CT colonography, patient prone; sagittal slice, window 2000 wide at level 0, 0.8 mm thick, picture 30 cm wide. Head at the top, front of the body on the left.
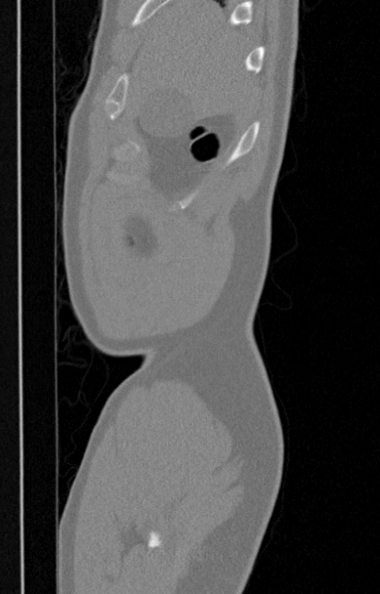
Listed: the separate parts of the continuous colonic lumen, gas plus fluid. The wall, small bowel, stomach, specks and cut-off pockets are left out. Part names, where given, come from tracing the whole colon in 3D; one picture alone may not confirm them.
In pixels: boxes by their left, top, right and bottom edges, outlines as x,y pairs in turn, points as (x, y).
The plane lies 15 cm right of the midline. Colon lumen: 2 pieces.
Hepatic flexure at (l=191, t=127, r=203, b=137): 0.5 cm wide, gas-filled, no fluid. Hepatic flexure running into the ascending colon at (l=192, t=134, r=218, b=160): 1.7 cm wide, filled with gas.